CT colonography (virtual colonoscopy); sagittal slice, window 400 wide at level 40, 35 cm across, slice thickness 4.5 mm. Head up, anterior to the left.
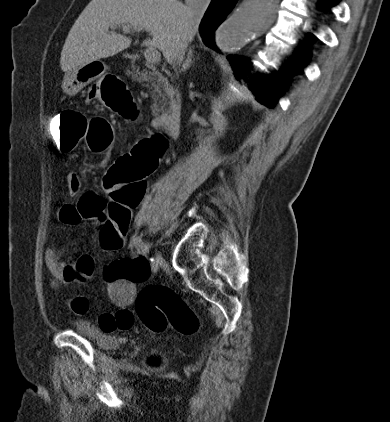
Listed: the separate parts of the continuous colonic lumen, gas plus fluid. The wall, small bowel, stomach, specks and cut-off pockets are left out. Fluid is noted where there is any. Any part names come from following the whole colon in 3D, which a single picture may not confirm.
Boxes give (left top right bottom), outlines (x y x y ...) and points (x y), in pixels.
Patient prone (face down): fluid settles along the anterior wall.
The plane lies 4 cm right of the midline. 2 separate pieces of colon lumen.
| Part | Place | Width | Content |
| --- | --- | --- | --- |
| transverse colon | (50 110 85 151) | 2.8 cm | fluid fills about 30%, contrast-tagged, about 1070 HU, up to 13 mm deep, fluid at (50 114 63 147) |
| rectosigmoid region | outline (154 286 167 288 188 308 197 321 197 326 193 331 187 333 176 328 168 313 157 303 152 305 162 315 165 321 164 327 156 330 150 328 142 320 137 311 137 299 144 289) | 2.0 cm | gas |